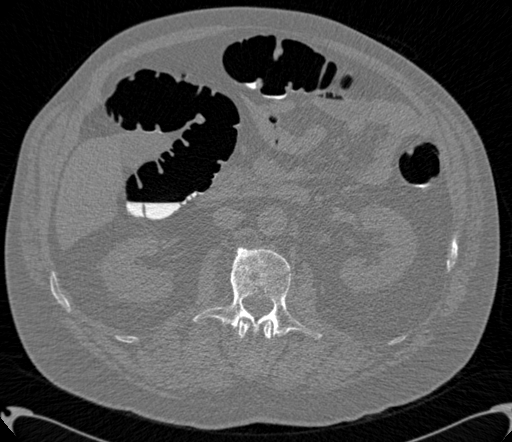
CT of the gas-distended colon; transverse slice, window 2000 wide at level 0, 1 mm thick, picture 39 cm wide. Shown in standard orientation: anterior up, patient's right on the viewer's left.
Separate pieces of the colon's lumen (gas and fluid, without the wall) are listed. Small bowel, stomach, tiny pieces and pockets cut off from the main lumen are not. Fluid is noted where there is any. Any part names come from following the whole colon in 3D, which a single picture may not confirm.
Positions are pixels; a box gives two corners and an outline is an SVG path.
The fluid lies against the posterior wall of the bowel, so the patient is supine (lying on the back).
Level: about 7 cm above the top of the iliac crests. 4 separate pieces of colon lumen.
1. Transverse colon running into the hepatic flexure, on the patient's right: outline M141 70L197 86L196 95L203 87L212 97L219 93L238 115L231 126L236 130L232 151L215 161L219 169L208 187L190 198L188 193L170 214L154 219L129 211L127 181L133 175L141 189L138 170L148 162L163 174L161 155L173 157L177 140L188 147L183 133L206 119L197 112L169 131L156 122L151 130L138 121L133 129L123 127V117L119 113L116 120L106 103L122 80L133 81Z; 3.6 cm wide; fluid fills about 10%, contrast-tagged, about 830 HU, up to 15 mm deep, fluid at x1=188 y1=190 x2=202 y2=198 and x1=127 y1=200 x2=185 y2=219.
2. Transverse colon, near the midline: x1=223 y1=36 x2=324 y2=94; 2.9 cm wide; gas-filled; some tagged residue lies along the wall.
3. Transverse colon, on the patient's left: x1=320 y1=62 x2=335 y2=88; 0.7 cm wide.
4. Descending colon, on the patient's left: x1=399 y1=143 x2=438 y2=187; 2.2 cm wide; about 5% fluid, tagged bright, near 500 HU, up to 5 mm deep, fluid at x1=413 y1=181 x2=428 y2=187.